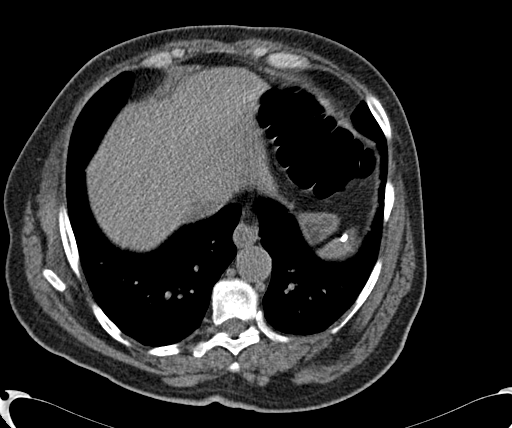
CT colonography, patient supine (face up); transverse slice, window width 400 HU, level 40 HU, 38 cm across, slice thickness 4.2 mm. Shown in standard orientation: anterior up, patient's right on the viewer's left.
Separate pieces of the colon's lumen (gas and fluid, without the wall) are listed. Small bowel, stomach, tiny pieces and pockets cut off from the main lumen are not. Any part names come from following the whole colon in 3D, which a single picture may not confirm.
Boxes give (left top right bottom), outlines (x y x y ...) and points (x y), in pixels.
The slice lies about 19 cm above the top of the iliac crests. 2 separate pieces of colon lumen.
1. Splenic flexure running into the transverse colon, on the patient's left: outline (268 94 313 102 320 112 310 117 322 116 316 125 329 119 334 124 329 135 339 129 351 136 348 147 357 141 362 149 355 174 324 196 315 191 318 178 307 187 294 180 289 173 294 163 285 165 278 156 278 150 287 142 277 140 280 130 273 135 270 131 277 119 265 124 261 118); 3.5 cm wide; gas only.
2. Splenic flexure, on the patient's left: (361 152 371 174); 0.7 cm wide; gas-filled, no fluid.